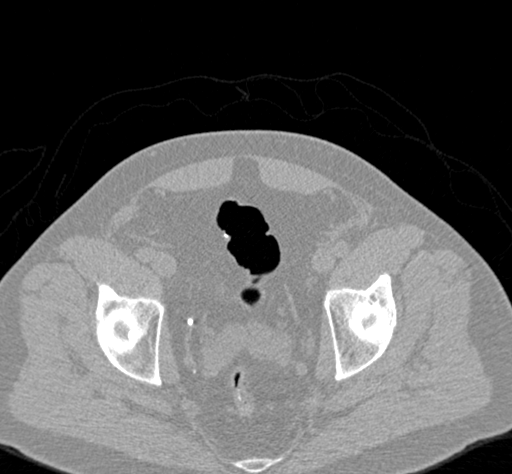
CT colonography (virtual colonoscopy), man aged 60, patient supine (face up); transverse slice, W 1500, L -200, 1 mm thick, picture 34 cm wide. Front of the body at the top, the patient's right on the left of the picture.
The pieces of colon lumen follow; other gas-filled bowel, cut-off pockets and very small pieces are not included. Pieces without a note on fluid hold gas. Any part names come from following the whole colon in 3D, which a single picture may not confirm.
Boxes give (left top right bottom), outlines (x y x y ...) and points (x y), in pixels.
Level: about 11 cm below the iliac crests. The open lumen of the colon shows in 2 places.
Colonic loop, near the midline, at outline (228 201 241 207 255 208 261 214 267 225 264 234 274 238 279 252 277 264 271 270 251 273 248 267 239 264 228 248 232 237 221 228 217 219 221 206): 2.5 cm wide. Colonic loop, near the midline, at (243 290 258 301): 0.8 cm wide.
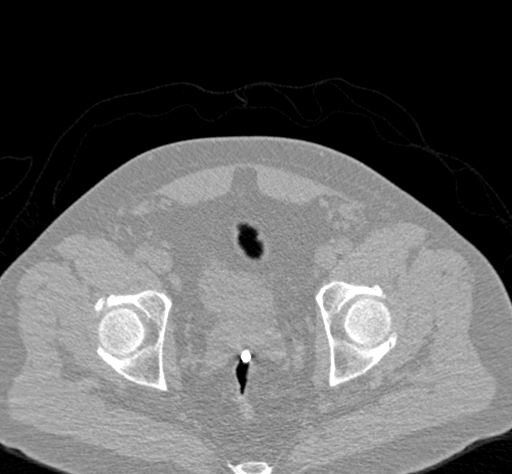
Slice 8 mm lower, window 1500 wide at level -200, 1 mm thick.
Colon lumen: one piece.
Colonic loop, near the midline, at outline (242 226 244 228 245 226 254 231 254 240 259 244 258 245 260 248 257 256 249 255 241 244 239 237 242 234): 0.9 cm wide.